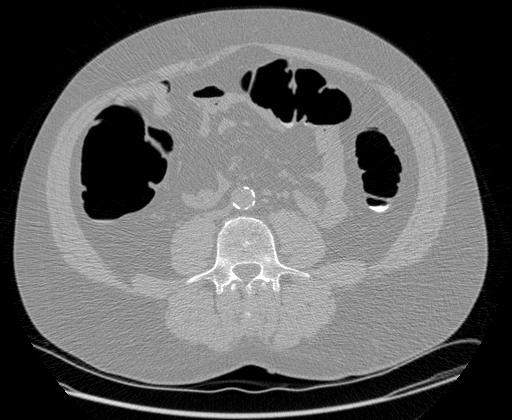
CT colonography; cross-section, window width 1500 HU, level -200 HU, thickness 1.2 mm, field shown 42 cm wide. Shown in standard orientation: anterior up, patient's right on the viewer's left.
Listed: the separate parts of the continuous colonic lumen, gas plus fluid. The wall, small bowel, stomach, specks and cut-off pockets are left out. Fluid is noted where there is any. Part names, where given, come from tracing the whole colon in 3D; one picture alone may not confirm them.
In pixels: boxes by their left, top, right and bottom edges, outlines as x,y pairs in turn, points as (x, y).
Patient supine (lying on the back): fluid settles along the back wall.
Height: about 1 cm above the iliac crests. 6 separate pieces of colon lumen.
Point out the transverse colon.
Near the midline, (l=242, t=72, r=250, b=90), 0.6 cm wide; on the patient's left, outline (277,60,284,60,283,70,291,72,287,87,293,95,298,87,297,70,313,70,325,82,316,91,320,94,326,88,343,93,350,104,348,116,339,121,336,128,324,128,306,121,305,113,297,120,295,107,290,120,283,121,270,107,253,101,251,90,258,69), 2.9 cm wide, under 5% fluid, not tagged, about 20 HU, up to 5 mm deep, fluid at (l=318, t=123, r=339, b=128).
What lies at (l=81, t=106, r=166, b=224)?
Cecum near the ascending colon, 5.8 cm wide, under 5% fluid, not tagged, about 80 HU, up to 6 mm deep, fluid at (l=92, t=218, r=112, b=224).
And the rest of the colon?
Cecum, on the patient's right, outline (149,127,160,131,164,131,172,141,170,147,171,149,166,150,160,141,150,135,148,128), 0.9 cm wide.
Descending colon, on the patient's left, (l=356, t=131, r=400, b=200), 2.8 cm wide.
Descending colon near the sigmoid colon, on the patient's left, (l=367, t=198, r=387, b=212), 1.0 cm wide, 60% of it is fluid, tagged bright, near 600 HU, up to 8 mm deep, fluid at (l=369, t=203, r=387, b=212).